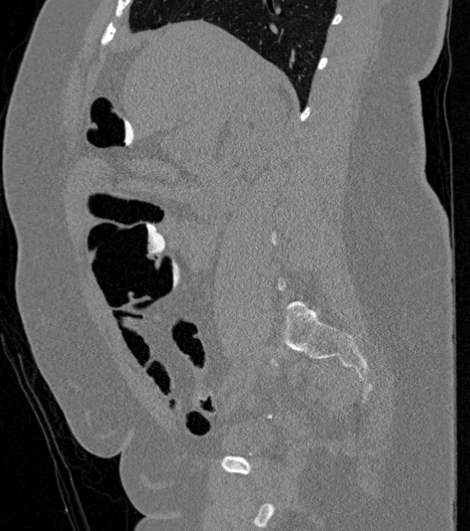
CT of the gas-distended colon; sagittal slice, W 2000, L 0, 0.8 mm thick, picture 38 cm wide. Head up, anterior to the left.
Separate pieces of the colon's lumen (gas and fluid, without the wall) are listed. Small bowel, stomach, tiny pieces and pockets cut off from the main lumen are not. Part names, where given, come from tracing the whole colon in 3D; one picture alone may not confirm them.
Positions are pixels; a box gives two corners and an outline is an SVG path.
The fluid lies against the back wall of the bowel, so the patient is supine.
The plane lies 4 cm right of the midline. Colon lumen: 2 pieces.
1. Loop of colon: outline M100 97L109 101L111 105L109 110L112 113L119 119L127 120L130 123L133 130V138L130 143L98 146L88 139V131L98 129V124L92 120L91 110L94 101Z; 2.2 cm wide; 15% of it is fluid, contrast-tagged, about 920 HU, up to 9 mm deep, fluid at x1=123 y1=120 x2=133 y2=144.
2. Loop of colon: x1=88 y1=223 x2=178 y2=307; 4.2 cm wide; about 10% fluid, contrast-tagged, about 830 HU, up to 17 mm deep, fluid at x1=145 y1=225 x2=165 y2=256 and x1=170 y1=261 x2=178 y2=287.